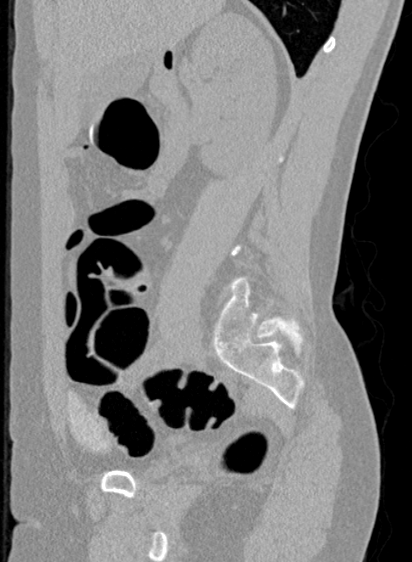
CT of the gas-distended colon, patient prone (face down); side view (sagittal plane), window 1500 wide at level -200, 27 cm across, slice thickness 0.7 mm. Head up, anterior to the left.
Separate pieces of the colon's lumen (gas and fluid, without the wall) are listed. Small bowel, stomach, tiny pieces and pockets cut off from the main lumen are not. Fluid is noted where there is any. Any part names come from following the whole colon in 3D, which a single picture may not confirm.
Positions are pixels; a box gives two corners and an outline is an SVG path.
The plane lies 5 cm right of the midline. Colon lumen: 5 pieces.
| Part | Place | Width |
| --- | --- | --- |
| cecum | x1=95 y1=308 x2=148 y2=368 | 3.1 cm |
| transverse colon near the right colic (hepatic) flexure | x1=98 y1=99 x2=158 y2=168 | 3.6 cm |
| cecum | x1=110 y1=291 x2=129 y2=304 | 0.8 cm |
| sigmoid colon | outline M173 370L180 371L176 387L181 390L194 371L212 377L207 386L210 392L222 384L227 397L232 400V413L216 427L213 426L217 417L211 415L203 428L194 430L190 425L193 409L187 405L183 410L182 425H168L159 410L162 400L150 399L144 384L160 372Z | 1.7 cm |
| rectum | x1=224 y1=433 x2=265 y2=472 | 2.2 cm |